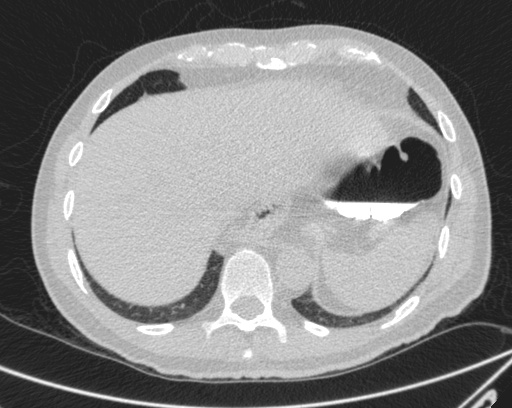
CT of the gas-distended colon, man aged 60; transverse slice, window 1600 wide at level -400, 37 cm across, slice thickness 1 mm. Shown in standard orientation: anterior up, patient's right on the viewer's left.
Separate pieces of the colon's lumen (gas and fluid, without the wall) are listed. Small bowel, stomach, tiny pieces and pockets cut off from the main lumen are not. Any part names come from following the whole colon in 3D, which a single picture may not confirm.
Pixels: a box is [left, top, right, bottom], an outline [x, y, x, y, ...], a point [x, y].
Position: supine (lying on the back), as the fluid layers on the back side.
Level: about 20 cm above the top of the iliac crests. Colon lumen: one piece.
1. Loop of colon, on the patient's left: outline [407, 138, 418, 139, 435, 151, 440, 184, 433, 195, 421, 197, 416, 205, 386, 220, 345, 216, 325, 202, 333, 199, 340, 183, 357, 166, 363, 166, 368, 175, 374, 166, 379, 171, 385, 152, 392, 146, 406, 162, 409, 157, 401, 143]; 3.5 cm wide; about 25% fluid, tagged (1100 HU), up to 20 mm deep, fluid at [325, 193, 418, 220].